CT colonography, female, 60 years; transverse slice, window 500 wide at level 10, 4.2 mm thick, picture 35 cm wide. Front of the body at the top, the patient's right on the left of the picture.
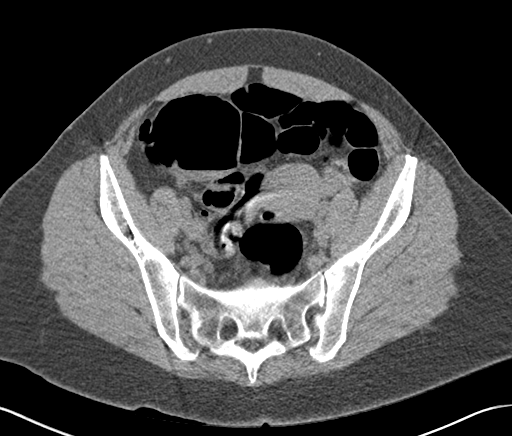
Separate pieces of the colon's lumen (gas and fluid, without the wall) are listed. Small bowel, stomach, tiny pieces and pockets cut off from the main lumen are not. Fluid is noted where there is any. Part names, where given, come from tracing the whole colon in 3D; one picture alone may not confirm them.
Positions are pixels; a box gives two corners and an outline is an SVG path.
Patient supine: fluid settles along the back wall.
The slice lies about 6 cm below the top of the iliac crests. Colon lumen: 4 pieces.
Ascending colon, on the patient's right, at x1=140 y1=121 x2=149 y2=139: 0.5 cm wide. Ascending colon near the cecum, on the patient's right, at x1=155 y1=96 x2=238 y2=182: 5.0 cm wide, fluid fills about 10%, not tagged, about 30 HU, fluid at outline M172 155H175L173 157L182 167L189 169H226L234 164H236V166L231 172L225 175L208 182H200L179 174L171 164V159L173 157Z. Sigmoid colon near the rectum, near the midline, at x1=241 y1=226 x2=300 y2=270: 2.6 cm wide. Upper cecum or lowest ascending colon, near the midline, at x1=242 y1=114 x2=273 y2=161: 2.0 cm wide.